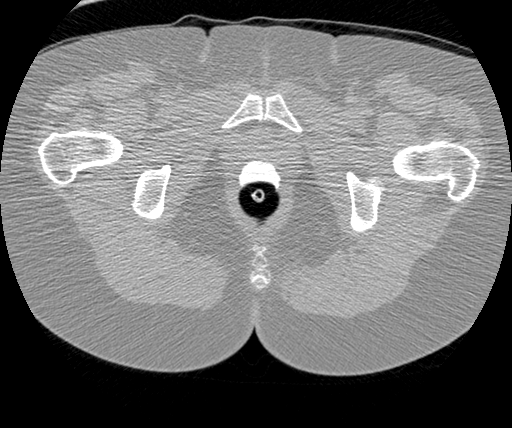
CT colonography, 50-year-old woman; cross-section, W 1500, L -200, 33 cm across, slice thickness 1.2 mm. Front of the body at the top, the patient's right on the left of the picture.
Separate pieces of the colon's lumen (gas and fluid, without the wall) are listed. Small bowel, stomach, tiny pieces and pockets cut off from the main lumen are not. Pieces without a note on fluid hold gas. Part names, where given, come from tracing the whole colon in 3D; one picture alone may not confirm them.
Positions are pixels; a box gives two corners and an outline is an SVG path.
Position: prone (face down), as the fluid layers on the anterior side.
Height: about 15 cm below the top of the iliac crests. The open lumen of the colon shows in one place.
1. Rectum, near the midline: x1=239 y1=155 x2=277 y2=217; 1.9 cm wide; 50% of it is fluid, contrast-tagged, about 760 HU, up to 21 mm deep, fluid at x1=240 y1=155 x2=277 y2=186.